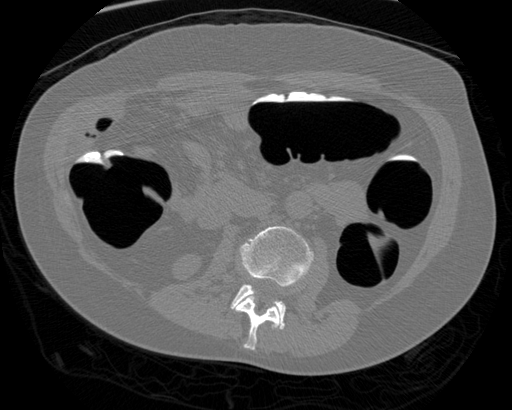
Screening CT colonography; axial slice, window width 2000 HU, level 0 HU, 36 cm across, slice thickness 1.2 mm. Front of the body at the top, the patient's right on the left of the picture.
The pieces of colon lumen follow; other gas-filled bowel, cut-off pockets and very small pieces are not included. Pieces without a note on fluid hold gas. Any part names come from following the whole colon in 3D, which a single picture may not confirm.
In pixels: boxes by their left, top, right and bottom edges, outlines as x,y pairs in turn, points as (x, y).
Patient prone: fluid settles along the anterior wall.
Height: about 6 cm above the top of the iliac crests. Colon lumen: 5 pieces.
1. Ascending colon, on the patient's right: (l=70, t=150, r=170, b=247); 4.3 cm wide; 5% of it is fluid, contrast-tagged, about 870 HU, up to 11 mm deep, fluid at (l=75, t=150, r=126, b=165).
2. Transverse colon, on the patient's left: (l=249, t=91, r=398, b=164); 4.4 cm wide; 10% of it is fluid, tagged bright, near 1050 HU, up to 11 mm deep, fluid at (l=252, t=91, r=351, b=105).
3. Descending colon, on the patient's left: (l=337, t=223, r=381, b=286); 2.7 cm wide.
4. Transverse colon, on the patient's left: (l=367, t=155, r=431, b=227); 4.0 cm wide; about 5% fluid, tagged bright, near 940 HU, up to 6 mm deep, fluid at (l=389, t=155, r=416, b=162).
5. Descending colon, on the patient's left: outline (394,242,397,245,397,260,392,273,386,277,384,275,385,274,382,265,382,260,384,258,383,256,385,255,384,253,387,251,386,250,390,249,389,246,393,245); 1.0 cm wide.